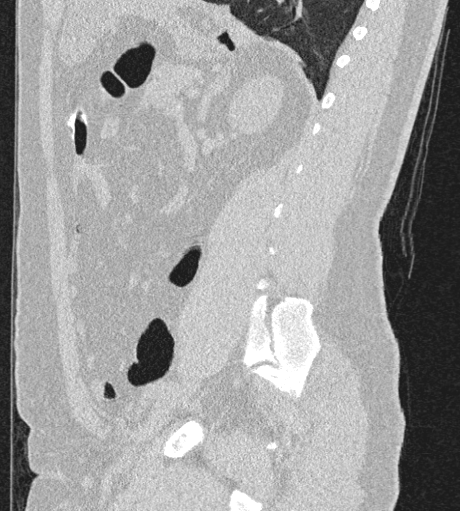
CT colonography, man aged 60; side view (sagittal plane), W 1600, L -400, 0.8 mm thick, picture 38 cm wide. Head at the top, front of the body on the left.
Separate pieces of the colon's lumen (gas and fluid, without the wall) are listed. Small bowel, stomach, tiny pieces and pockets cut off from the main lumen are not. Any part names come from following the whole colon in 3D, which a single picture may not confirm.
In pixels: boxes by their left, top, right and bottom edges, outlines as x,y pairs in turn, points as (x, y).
The fluid lies against the anterior wall of the bowel, so the patient is prone.
The plane lies 5 cm left of the midline. Colon lumen: 5 pieces.
1. Transverse colon: outline (72,114,75,114,76,118,85,127,85,144,80,154,77,153,76,150,75,131,73,131,72,136,71,128,68,125,69,116); 1.2 cm wide; 25% of it is fluid, tagged (570 HU), up to 7 mm deep, fluid at (l=68, t=115, r=76, b=133).
2. Transverse colon: outline (106,71,109,71,123,86,123,92,119,96,113,96,103,85,101,78); 1.2 cm wide; gas-filled, no fluid.
3. Transverse colon: outline (143,43,150,45,154,51,150,69,145,79,140,84,131,87,117,73,114,67,123,54,130,49,138,48); 2.6 cm wide; filled with gas.
4. Sigmoid colon: outline (156,319,162,321,172,338,173,346,169,365,161,376,153,380,132,383,128,379,128,371,133,363,139,363,137,357,139,341,142,334); 2.9 cm wide; filled with gas.
5. Descending colon near the sigmoid colon: outline (192,249,199,250,199,257,197,260,197,267,195,272,192,278,187,283,182,286,177,285,173,281,171,281,170,274,184,256); 1.7 cm wide; gas only.